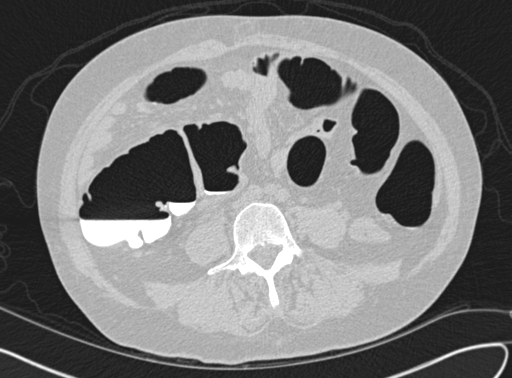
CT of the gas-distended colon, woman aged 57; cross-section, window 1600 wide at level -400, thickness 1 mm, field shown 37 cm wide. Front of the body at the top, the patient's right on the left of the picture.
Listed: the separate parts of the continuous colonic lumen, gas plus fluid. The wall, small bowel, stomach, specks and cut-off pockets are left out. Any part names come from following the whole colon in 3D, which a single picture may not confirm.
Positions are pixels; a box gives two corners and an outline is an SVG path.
The fluid lies against the posterior wall of the bowel, so the patient is supine (face up).
The slice lies about 1 cm above the top of the iliac crests. 7 separate pieces of colon lumen.
Ascending colon near the cecum, on the patient's right, at x1=80 y1=130 x2=195 y2=248: 4.6 cm wide, fluid fills about 25%, tagged (820 HU), up to 23 mm deep, fluid at x1=169 y1=201 x2=193 y2=215 and x1=80 y1=217 x2=170 y2=248. Transverse colon, on the patient's right, at x1=147 y1=68 x2=205 y2=103: 2.2 cm wide, gas only. Cecum, on the patient's right, at x1=184 y1=122 x2=245 y2=194: 3.3 cm wide, no fluid. Transverse colon, on the patient's left, at x1=279 y1=57 x2=340 y2=108: 3.2 cm wide, gas only. Sigmoid colon, on the patient's left, at x1=287 y1=136 x2=325 y2=185: 2.5 cm wide, gas-filled, no fluid. Sigmoid colon, on the patient's left, at x1=351 y1=90 x2=398 y2=172: 3.1 cm wide, filled with gas. Descending colon, on the patient's left, at x1=376 y1=141 x2=433 y2=225: 3.5 cm wide, gas-filled, no fluid.